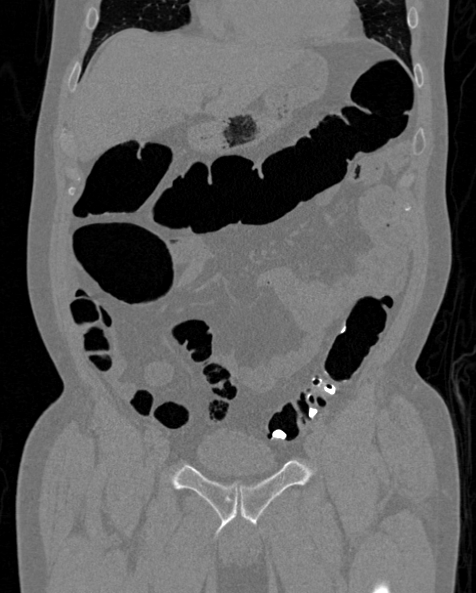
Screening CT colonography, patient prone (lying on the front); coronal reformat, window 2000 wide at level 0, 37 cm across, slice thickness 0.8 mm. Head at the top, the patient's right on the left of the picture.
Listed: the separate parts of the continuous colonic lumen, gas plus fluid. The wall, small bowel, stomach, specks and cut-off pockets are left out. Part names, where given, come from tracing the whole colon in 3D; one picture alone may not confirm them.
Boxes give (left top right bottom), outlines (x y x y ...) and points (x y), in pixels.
The open lumen of the colon shows in 6 places.
1. Loop of colon, on the patient's right: outline (129 141 138 144 135 156 140 161 147 143 157 143 170 150 170 162 152 192 132 211 106 210 76 215 74 206 84 192 95 163 112 147); 4.6 cm wide; no fluid.
2. Loop of colon, on the patient's right: (73 223 172 303); 5.7 cm wide; no fluid.
3. Loop of colon, across the midline: outline (387 60 395 60 412 84 411 107 402 113 406 124 374 150 346 158 339 181 265 223 239 219 196 233 189 224 171 227 154 219 165 190 195 163 206 167 209 185 212 164 224 156 251 161 251 170 263 179 268 157 310 139 327 116 349 126 342 109 371 115 351 92 363 74); 4.3 cm wide; gas-filled, no fluid.
4. Loop of colon, on the patient's left: (268 404 298 439); 2.0 cm wide; about 15% fluid, contrast-tagged, about 2550 HU, fluid at (272 430 286 438).
5. Loop of colon, on the patient's left: (298 393 307 416); 0.6 cm wide; gas-filled; some tagged residue lies along the wall.
6. Loop of colon, on the patient's left: outline (385 296 392 303 390 307 382 302 380 304 385 312 385 320 382 330 376 335 377 339 368 347 367 353 348 378 334 379 325 364 336 338 346 331 346 323 353 308 365 297 380 300); 2.8 cm wide; gas, with bright residue at its wall.